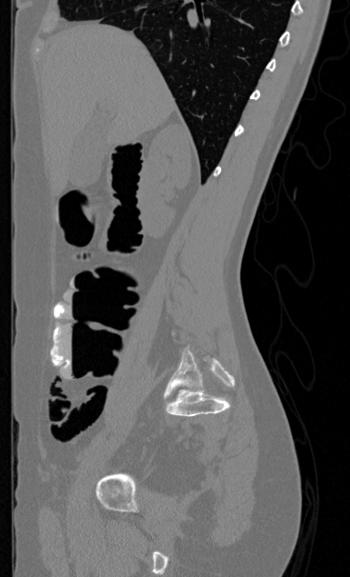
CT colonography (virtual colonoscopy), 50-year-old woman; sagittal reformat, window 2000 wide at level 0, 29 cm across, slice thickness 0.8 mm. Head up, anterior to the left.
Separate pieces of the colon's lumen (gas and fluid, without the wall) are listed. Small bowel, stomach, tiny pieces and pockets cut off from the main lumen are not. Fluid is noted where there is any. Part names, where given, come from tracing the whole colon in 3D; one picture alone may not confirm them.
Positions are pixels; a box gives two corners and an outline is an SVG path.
Position: prone, as the fluid layers on the anterior side.
The plane lies 4 cm right of the midline. Colon lumen: 2 pieces.
1. Colon: x1=51 y1=268 x2=138 y2=377; 4.0 cm wide; fluid fills about 20%, tagged bright, near 440 HU, up to 20 mm deep, fluid at x1=70 y1=279 x2=75 y2=287, x1=53 y1=290 x2=74 y2=319 and x1=51 y1=323 x2=74 y2=374.
2. Colon: x1=59 y1=190 x2=93 y2=246; 2.3 cm wide.